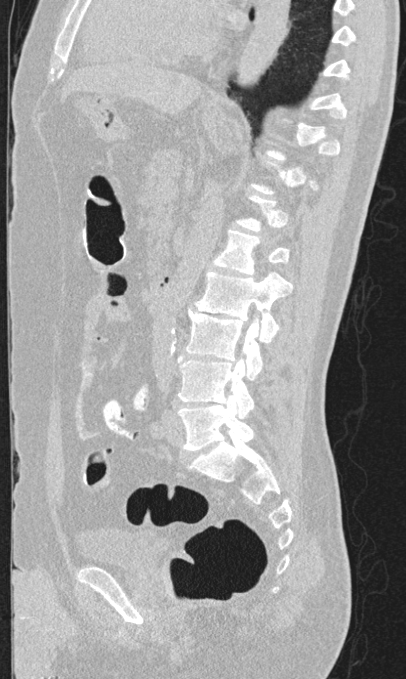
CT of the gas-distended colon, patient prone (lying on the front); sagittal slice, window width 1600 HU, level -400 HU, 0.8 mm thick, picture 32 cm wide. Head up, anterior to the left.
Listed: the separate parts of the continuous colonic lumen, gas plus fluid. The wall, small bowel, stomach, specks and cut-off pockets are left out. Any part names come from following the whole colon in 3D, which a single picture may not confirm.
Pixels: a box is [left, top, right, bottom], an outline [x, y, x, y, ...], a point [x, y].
The plane lies 2 cm left of the midline. The open lumen of the colon shows in 4 places.
1. Transverse colon: [83, 176, 123, 264]; 2.7 cm wide; about 5% fluid, tagged (450 HU), up to 5 mm deep, fluid at [83, 227, 88, 246].
2. Sigmoid colon: [87, 463, 105, 483]; 1.2 cm wide; gas-filled; some tagged residue lies along the wall.
3. Sigmoid colon: [127, 484, 207, 525]; 2.4 cm wide; filled with gas.
4. Rectum: [171, 520, 266, 599]; 5.1 cm wide; gas only.